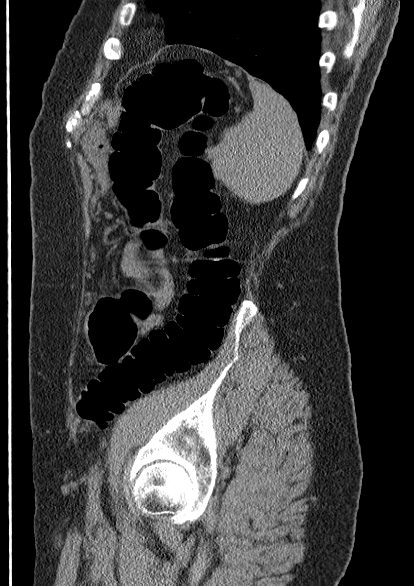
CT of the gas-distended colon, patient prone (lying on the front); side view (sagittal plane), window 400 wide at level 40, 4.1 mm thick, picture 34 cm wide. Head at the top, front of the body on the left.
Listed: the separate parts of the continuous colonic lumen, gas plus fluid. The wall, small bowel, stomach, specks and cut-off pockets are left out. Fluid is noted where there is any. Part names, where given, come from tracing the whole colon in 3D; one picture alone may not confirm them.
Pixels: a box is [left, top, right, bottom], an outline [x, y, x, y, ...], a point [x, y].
The plane lies 10 cm left of the midline. 7 separate pieces of colon lumen.
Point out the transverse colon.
[89, 298, 135, 362], 3.5 cm wide; splenic flexure running into the transverse colon, outline [186, 60, 196, 62, 203, 76, 222, 86, 227, 107, 217, 115, 209, 109, 204, 111, 208, 98, 204, 94, 198, 100, 199, 109, 177, 125, 166, 128, 154, 121, 148, 124, 150, 130, 159, 132, 153, 146, 160, 163, 157, 175, 142, 189, 156, 194, 159, 207, 153, 219, 138, 222, 116, 192, 110, 167, 114, 153, 122, 151, 114, 146, 113, 140, 117, 133, 124, 133, 119, 128, 123, 114, 129, 111, 125, 94, 135, 82, 141, 82, 141, 77, 153, 78, 156, 67, 169, 65, 172, 73, 175, 63], 4.3 cm wide; [124, 292, 150, 315], 1.5 cm wide; [145, 233, 161, 246], 1.0 cm wide.
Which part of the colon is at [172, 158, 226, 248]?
Descending colon, 2.9 cm wide.
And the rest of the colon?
Stretch from the sigmoid colon to the descending colon, outline [203, 261, 233, 261, 238, 268, 224, 276, 238, 281, 238, 292, 226, 321, 213, 326, 222, 329, 218, 344, 204, 347, 204, 360, 187, 358, 184, 370, 171, 363, 171, 373, 162, 370, 161, 380, 151, 376, 149, 390, 138, 385, 137, 396, 119, 401, 122, 409, 105, 410, 111, 416, 102, 426, 96, 417, 82, 415, 83, 393, 102, 382, 99, 376, 107, 368, 117, 368, 127, 357, 135, 361, 132, 350, 145, 339, 151, 344, 152, 332, 162, 332, 168, 341, 168, 325, 186, 328, 178, 321, 186, 317, 180, 301, 201, 296, 188, 284, 201, 279, 191, 267], 2.8 cm wide.
Descending colon near the splenic flexure, [180, 133, 202, 154], 1.6 cm wide.